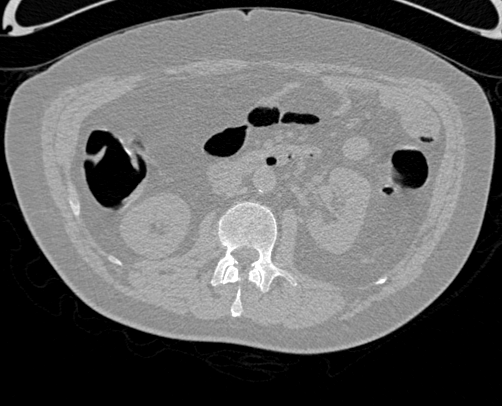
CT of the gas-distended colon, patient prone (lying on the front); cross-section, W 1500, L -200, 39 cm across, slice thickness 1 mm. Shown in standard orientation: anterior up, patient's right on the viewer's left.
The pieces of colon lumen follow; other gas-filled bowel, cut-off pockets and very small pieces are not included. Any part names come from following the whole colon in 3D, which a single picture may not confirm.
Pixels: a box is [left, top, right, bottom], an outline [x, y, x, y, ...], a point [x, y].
Level: about 8 cm above the iliac crests. 2 separate pieces of colon lumen.
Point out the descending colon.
On the patient's left, [392, 150, 427, 187], 2.2 cm wide, no fluid.
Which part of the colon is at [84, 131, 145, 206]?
Ascending colon, 3.4 cm wide, gas, with bright residue at its wall.